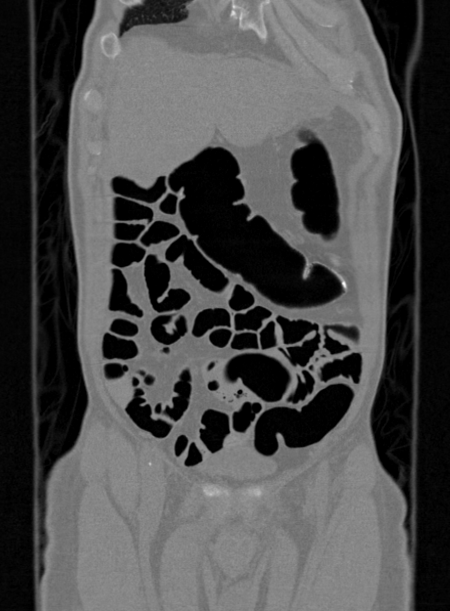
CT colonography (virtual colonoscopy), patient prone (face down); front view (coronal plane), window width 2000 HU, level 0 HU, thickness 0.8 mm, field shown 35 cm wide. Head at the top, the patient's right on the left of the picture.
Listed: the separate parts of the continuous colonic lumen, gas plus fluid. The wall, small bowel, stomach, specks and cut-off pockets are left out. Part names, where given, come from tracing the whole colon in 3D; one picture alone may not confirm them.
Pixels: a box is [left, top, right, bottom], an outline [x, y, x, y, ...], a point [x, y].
4 separate pieces of colon lumen.
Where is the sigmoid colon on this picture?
On the patient's left, [227, 354, 288, 400], 3.0 cm wide, gas-filled, no fluid; on the patient's left, outline [338, 384, 348, 387, 352, 397, 341, 418, 321, 438, 303, 446, 289, 446, 277, 431, 274, 435, 277, 446, 272, 453, 265, 454, 257, 449, 255, 429, 265, 411, 287, 407, 300, 412, 320, 391], 2.7 cm wide, filled with gas.
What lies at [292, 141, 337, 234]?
Transverse colon, 3.2 cm wide, no fluid.
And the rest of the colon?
Transverse colon, across the midline, outline [217, 147, 228, 151, 238, 168, 235, 178, 243, 194, 231, 204, 246, 206, 246, 220, 262, 218, 303, 258, 302, 272, 313, 264, 311, 273, 319, 265, 341, 276, 346, 287, 341, 285, 333, 300, 307, 305, 276, 302, 202, 249, 199, 235, 190, 232, 181, 215, 185, 187, 174, 190, 169, 178, 203, 150], 4.3 cm wide, under 5% fluid, contrast-tagged, about 280 HU, fluid at [334, 273, 346, 287].